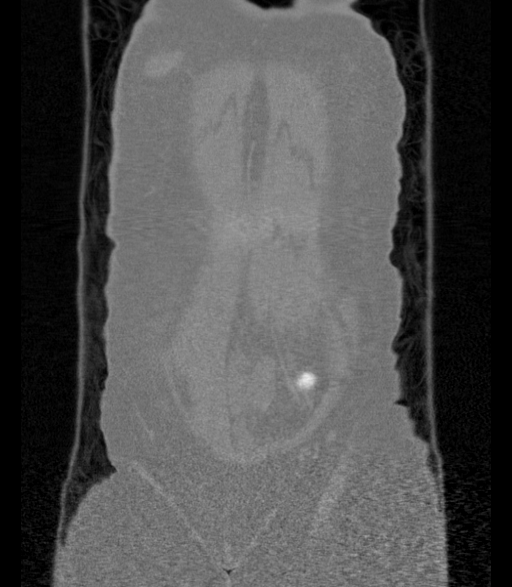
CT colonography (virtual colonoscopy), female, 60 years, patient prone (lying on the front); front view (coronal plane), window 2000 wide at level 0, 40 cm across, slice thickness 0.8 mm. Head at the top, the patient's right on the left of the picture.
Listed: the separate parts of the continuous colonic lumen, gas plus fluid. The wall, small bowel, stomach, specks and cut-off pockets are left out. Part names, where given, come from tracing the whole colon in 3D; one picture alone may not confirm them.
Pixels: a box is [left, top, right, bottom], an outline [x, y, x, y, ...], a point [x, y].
Colon lumen: one piece.
| Part | Side | Place | Width | Content |
| --- | --- | --- | --- | --- |
| sigmoid colon | on the patient's left | [299, 374, 312, 385] | 0.8 cm | filled with fluid, tagged bright, near 720 HU |